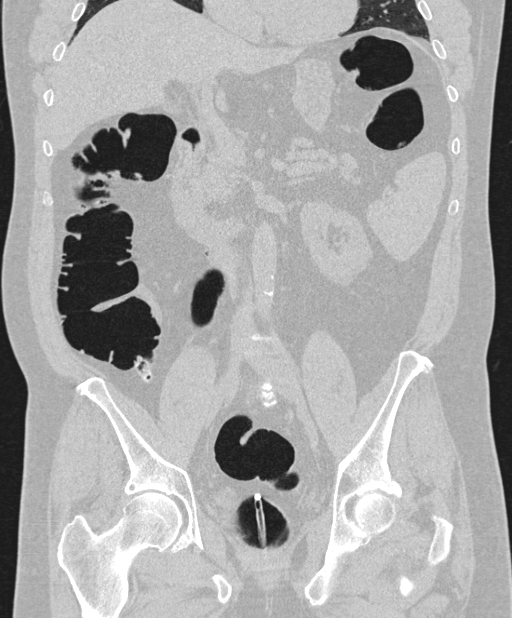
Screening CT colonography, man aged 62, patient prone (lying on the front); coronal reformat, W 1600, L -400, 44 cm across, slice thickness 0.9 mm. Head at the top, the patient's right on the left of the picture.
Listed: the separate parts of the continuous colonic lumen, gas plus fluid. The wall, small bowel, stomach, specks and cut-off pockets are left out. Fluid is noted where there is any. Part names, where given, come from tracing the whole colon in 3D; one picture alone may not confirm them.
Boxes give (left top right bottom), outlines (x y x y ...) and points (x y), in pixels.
9 separate pieces of colon lumen.
Loop of colon, on the patient's right, at outline (110 204 116 206 113 213 125 212 132 222 131 234 124 236 130 256 115 263 133 262 137 284 89 310 101 313 134 297 148 305 159 328 151 355 135 355 129 368 112 363 112 349 103 360 74 347 58 306 58 289 69 289 59 285 60 275 68 274 62 267 75 262 63 262 64 240 82 237 67 229 68 220): 4.5 cm wide. Loop of colon, on the patient's right, at outline (126 114 162 114 172 121 175 134 163 172 153 180 145 180 138 171 132 173 134 179 131 179 122 176 119 168 96 169 90 173 80 165 76 167 73 157 80 156 88 163 84 150 90 146 97 152 93 139 103 129 107 132 110 128 115 129 123 148 127 147 131 128 122 130 119 127 119 121): 3.7 cm wide. Loop of colon, on the patient's right, at (81 185 105 199): 0.8 cm wide. Loop of colon, on the patient's right, at outline (212 271 216 271 221 275 222 287 217 294 210 318 205 323 197 324 192 314 194 290 198 282 203 280 205 275): 2.0 cm wide. Loop of colon, near the midline, at outline (234 417 245 417 251 422 251 426 239 437 242 447 257 430 262 429 276 433 290 444 293 460 283 473 285 477 296 476 293 487 284 489 277 486 278 477 262 479 256 475 239 479 221 468 216 460 215 444 223 425): 3.9 cm wide. Rectum, near the midline, at outline (253 497 257 539 259 546 255 543 249 542 249 540 247 539 251 534 250 531 248 529 246 533 245 529 242 528 243 527 240 522 240 506 244 502 249 501): 1.3 cm wide. Rectum, near the midline, at outline (261 498 265 502 273 506 280 513 285 521 284 528 282 531 277 536 277 538 270 543 267 543 265 514): 1.7 cm wide. Loop of colon, on the patient's left, at (341 36 412 89): 4.1 cm wide. Loop of colon, on the patient's left, at (367 88 422 149): 3.8 cm wide.